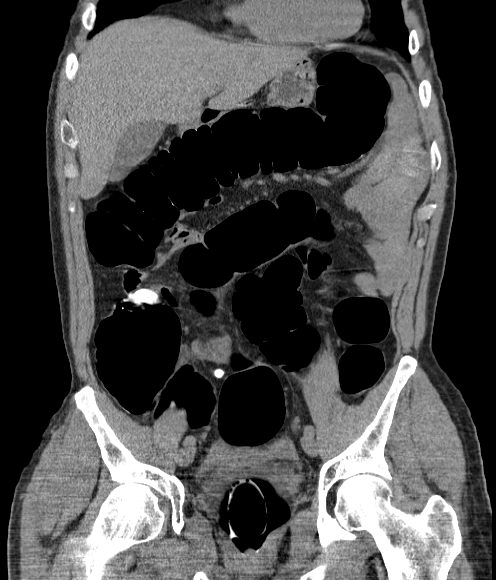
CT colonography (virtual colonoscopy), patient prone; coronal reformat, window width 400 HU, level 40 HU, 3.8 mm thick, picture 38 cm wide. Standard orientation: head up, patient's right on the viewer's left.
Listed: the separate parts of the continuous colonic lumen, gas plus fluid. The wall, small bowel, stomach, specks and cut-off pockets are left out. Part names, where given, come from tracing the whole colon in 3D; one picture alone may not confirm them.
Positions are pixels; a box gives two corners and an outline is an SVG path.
The open lumen of the colon shows in 14 places.
1. Transverse colon, on the patient's right: x1=87 y1=213 x2=152 y2=265; 3.0 cm wide; filled with gas.
2. Cecum-ascending junction, on the patient's right: x1=96 y1=308 x2=179 y2=412; 5.2 cm wide; filled with gas.
3. Transverse colon, on the patient's right: outline M121 199L126 200L139 208L142 213L148 216L161 229V235L155 246H152L139 230L130 225L121 213L118 208V203Z; 1.3 cm wide; no fluid.
4. Cecum-ascending junction, on the patient's right: x1=120 y1=289 x2=160 y2=307; 1.4 cm wide; filled with fluid, contrast-tagged, about 690 HU.
5. Left colic (splenic) flexure running into the transverse colon, across the midline: outline M338 55L375 70L388 89L384 110L376 115L383 121L378 136L350 161L308 167L297 159L294 167L279 170L272 159L264 171L259 160L255 171L242 176L229 168L233 179L227 185L212 174L218 189L208 197L198 192V208L187 209L182 200L179 207L164 194L177 211L168 226L127 190L131 175L142 168L156 178L149 162L156 160L163 169L161 152L177 160L170 150L174 140L204 126L213 137V126L228 113L246 110L260 123L263 110L301 108L325 123L329 115L319 110L317 92L330 83L319 82L318 68Z; 4.4 cm wide; no fluid.
6. Cecum, on the patient's right: outline M183 369H190L193 374L198 376L212 395L211 407L208 410L205 421L196 425H193L191 422L187 395L183 392L181 394H172L166 400L162 409L157 412L172 380Z; 1.9 cm wide; gas only.
7. Sigmoid colon, across the midline: outline M292 191L308 195L314 206L305 235L289 240L281 250L252 267L229 268V276L220 284L199 286L183 274L180 261L187 248L200 245L216 255L205 239L209 231L262 202L270 203L281 213L279 199Z; 4.2 cm wide; gas-filled, no fluid.
8. Sigmoid colon near the rectum, near the midline: x1=220 y1=368 x2=283 y2=443; 4.8 cm wide; gas-filled, no fluid.
9. Rectum, near the midline: x1=232 y1=488 x2=264 y2=536; 2.4 cm wide; gas-filled; some tagged residue lies along the wall.
10. Sigmoid colon, near the midline: outline M285 256L293 257L301 267L294 289L301 302L295 306L302 308L305 316L303 324L287 332L309 327L317 335L316 348L300 365L271 360L261 349L271 339L253 342L242 328L243 319L233 311L234 295L241 290L237 287L239 282L247 276L261 281L269 267Z; 4.2 cm wide; no fluid.
11. Rectum, near the midline: outline M258 482L266 486V489L278 502H280L283 505L286 511L285 512L287 513V516L283 521L273 526L269 530L267 526L269 521L270 510L268 509L267 499L263 493V490L260 487L261 485Z; 1.3 cm wide; filled with gas.
12. Sigmoid colon, on the patient's left: x1=316 y1=215 x2=324 y2=231; 0.6 cm wide; no fluid.
13. Sigmoid colon, on the patient's left: x1=334 y1=298 x2=388 y2=342; 3.2 cm wide; filled with gas.
14. Sigmoid-descending junction, on the patient's left: x1=340 y1=346 x2=383 y2=392; 3.0 cm wide; gas only.